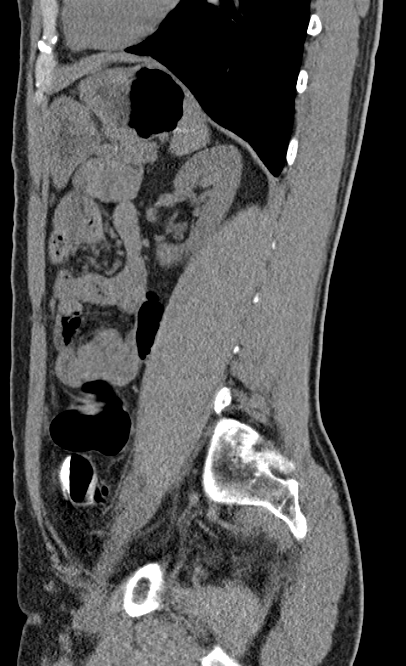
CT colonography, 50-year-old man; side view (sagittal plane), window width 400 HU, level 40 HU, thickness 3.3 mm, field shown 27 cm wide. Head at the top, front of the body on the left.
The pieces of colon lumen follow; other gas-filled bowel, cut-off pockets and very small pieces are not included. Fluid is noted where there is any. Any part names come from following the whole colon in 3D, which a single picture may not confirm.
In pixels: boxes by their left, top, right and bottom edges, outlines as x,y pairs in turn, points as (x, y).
The fluid lies against the anterior wall of the bowel, so the patient is prone (lying on the front).
The plane lies 4 cm left of the midline. The open lumen of the colon shows in 2 places.
Transverse colon at outline (115,403,114,407,126,414,129,423,126,437,112,454,106,454,95,447,69,449,53,438,52,423,62,414,100,418,106,416): 2.3 cm wide. Sigmoid colon at (l=61, t=457, r=90, b=500): 1.9 cm wide, fluid fills about 30%, tagged bright, near 590 HU, up to 7 mm deep, fluid at (l=61, t=458, r=71, b=496).